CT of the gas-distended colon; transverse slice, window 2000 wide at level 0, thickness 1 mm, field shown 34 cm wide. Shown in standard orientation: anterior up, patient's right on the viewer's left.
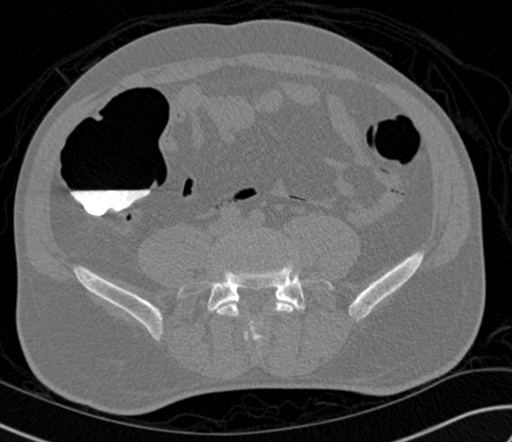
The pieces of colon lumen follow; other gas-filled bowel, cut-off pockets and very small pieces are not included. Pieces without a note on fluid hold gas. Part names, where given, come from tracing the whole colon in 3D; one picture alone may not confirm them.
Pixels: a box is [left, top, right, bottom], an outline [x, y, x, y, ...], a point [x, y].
Patient supine (face up): fluid settles along the posterior wall.
Level: about 1 cm below the iliac crests. Colon lumen: 2 pieces.
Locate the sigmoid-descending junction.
On the patient's left, [375, 116, 419, 163], 2.6 cm wide.
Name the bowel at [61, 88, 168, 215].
Cecum, 5.9 cm wide, 15% of it is fluid, contrast-tagged, about 1300 HU, up to 19 mm deep, fluid at [72, 188, 148, 215].